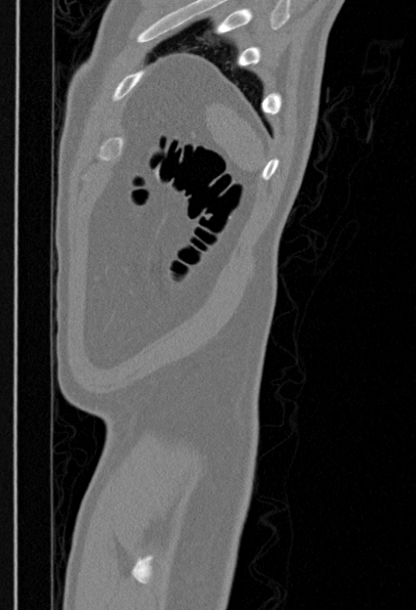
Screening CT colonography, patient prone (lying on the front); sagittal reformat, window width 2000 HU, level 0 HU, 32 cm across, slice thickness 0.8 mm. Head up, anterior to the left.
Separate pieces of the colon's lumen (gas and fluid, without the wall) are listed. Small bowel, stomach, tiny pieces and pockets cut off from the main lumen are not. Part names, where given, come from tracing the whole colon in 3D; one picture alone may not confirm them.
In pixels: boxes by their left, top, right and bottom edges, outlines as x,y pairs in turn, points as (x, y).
The plane lies 14 cm left of the midline. Colon lumen: 6 pieces.
Transverse colon near the splenic flexure at (l=133, t=189, r=147, b=204): 1.0 cm wide, filled with gas. Descending colon running into the splenic flexure at outline (174,141,177,142,173,152,180,149,179,164,183,161,186,145,192,147,193,153,201,146,221,158,225,166,223,171,207,184,211,187,221,177,227,174,230,177,218,198,233,185,240,186,238,202,220,230,213,231,199,222,202,217,208,221,213,216,206,212,207,207,196,216,189,216,192,194,186,194,185,188,178,189,173,184,174,176,169,180,161,178,161,160,151,166,155,156,167,157): 2.7 cm wide, gas-filled, no fluid. Descending colon at (l=171, t=261, r=186, b=273): 0.8 cm wide, gas only. Descending colon at (l=178, t=247, r=198, b=263): 1.1 cm wide, no fluid. Descending colon at (l=191, t=238, r=205, b=250): 0.5 cm wide, gas only. Descending colon at (l=195, t=228, r=215, b=243): 0.8 cm wide, gas-filled, no fluid.